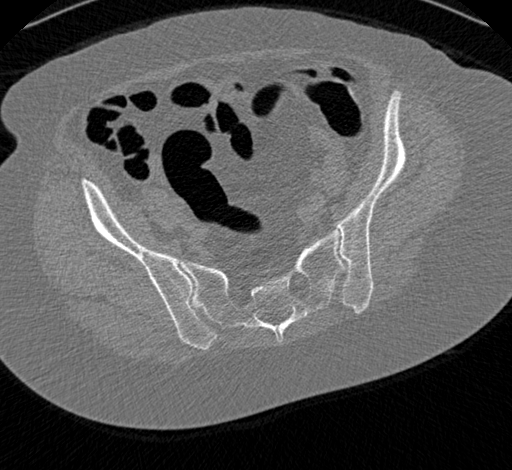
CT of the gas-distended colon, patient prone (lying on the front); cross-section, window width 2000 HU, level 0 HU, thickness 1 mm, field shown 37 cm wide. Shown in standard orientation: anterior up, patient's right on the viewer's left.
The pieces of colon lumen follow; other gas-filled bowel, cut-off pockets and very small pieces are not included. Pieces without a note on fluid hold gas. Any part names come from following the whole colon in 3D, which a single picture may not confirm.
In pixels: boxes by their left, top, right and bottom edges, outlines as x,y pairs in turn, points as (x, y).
The slice lies about 6 cm below the top of the iliac crests. The open lumen of the colon shows in 3 places.
1. Loop of colon, on the patient's right: outline (185,130,194,131,207,141,210,155,199,167,215,178,228,206,257,219,257,228,237,230,218,221,200,219,172,187,164,169,162,151,170,136); 3.0 cm wide.
2. Loop of colon, near the midline: outline (275,86,279,89,276,91,277,96,273,103,269,105,271,107,269,109,265,108,264,109,268,111,264,114,256,113,254,110,253,102,255,98,258,96,257,94,265,88); 1.2 cm wide.
3. Loop of colon, on the patient's left: outline (325,82,341,84,357,107,360,125,354,134,343,135,335,130,329,123,320,104,310,97,307,90,311,89,310,86,313,87); 2.3 cm wide; gas, with bright residue at its wall.